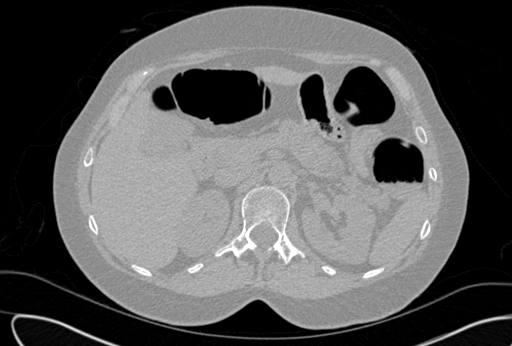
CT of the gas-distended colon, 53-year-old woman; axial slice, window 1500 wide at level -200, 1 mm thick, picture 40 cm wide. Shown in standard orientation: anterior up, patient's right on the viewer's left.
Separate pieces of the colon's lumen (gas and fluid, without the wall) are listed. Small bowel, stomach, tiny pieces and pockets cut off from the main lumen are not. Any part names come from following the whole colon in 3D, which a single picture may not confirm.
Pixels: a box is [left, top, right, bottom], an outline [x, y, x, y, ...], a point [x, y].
Position: supine (lying on the back), as the fluid layers on the posterior side.
Height: about 11 cm above the top of the iliac crests. The open lumen of the colon shows in 4 places.
| Part | Side | Place | Width | Content |
| --- | --- | --- | --- | --- |
| transverse colon near the hepatic flexure | on the patient's right | [153, 87, 175, 109] | 1.4 cm | gas only |
| transverse colon | on the patient's right | [172, 69, 263, 123] | 4.0 cm | gas only |
| transverse colon | on the patient's left | [334, 67, 394, 125] | 2.8 cm | gas-filled, no fluid |
| descending colon near the left colic (splenic) flexure | on the patient's left | [374, 139, 424, 198] | 3.7 cm | about 25% fluid, untagged (20 HU), up to 15 mm deep, fluid at [378, 180, 424, 198] |
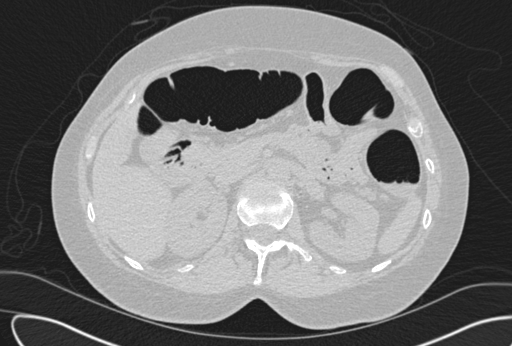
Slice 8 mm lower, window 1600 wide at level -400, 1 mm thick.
Colon lumen: 4 pieces.
| Part | Side | Place | Width | Content |
| --- | --- | --- | --- | --- |
| transverse colon running into the hepatic flexure | on the patient's right | [138, 107, 160, 133] | 1.5 cm | no fluid |
| transverse colon near the hepatic flexure | on the patient's right | [144, 67, 301, 130] | 4.5 cm | no fluid |
| transverse colon | on the patient's left | [330, 69, 393, 124] | 3.1 cm | filled with gas |
| descending colon | on the patient's left | [367, 130, 419, 196] | 3.6 cm | about 10% fluid, not tagged, about 20 HU, up to 12 mm deep, fluid at [395, 181, 417, 196] |
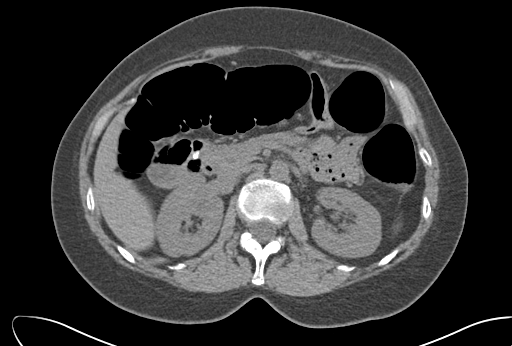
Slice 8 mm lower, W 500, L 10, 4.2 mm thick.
4 separate pieces of colon lumen.
| Part | Side | Place | Width | Content |
| --- | --- | --- | --- | --- |
| hepatic flexure | on the patient's right | [120, 132, 151, 170] | 1.9 cm | no fluid |
| transverse colon near the hepatic flexure | across the midline | [127, 64, 309, 139] | 4.2 cm | filled with gas |
| transverse colon | on the patient's left | [330, 72, 383, 130] | 3.9 cm | gas-filled, no fluid |
| descending colon | on the patient's left | [363, 125, 413, 181] | 3.6 cm | gas only |